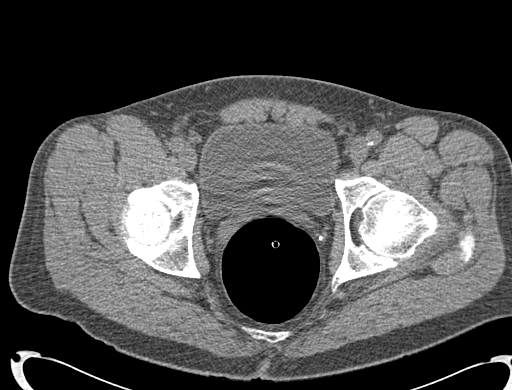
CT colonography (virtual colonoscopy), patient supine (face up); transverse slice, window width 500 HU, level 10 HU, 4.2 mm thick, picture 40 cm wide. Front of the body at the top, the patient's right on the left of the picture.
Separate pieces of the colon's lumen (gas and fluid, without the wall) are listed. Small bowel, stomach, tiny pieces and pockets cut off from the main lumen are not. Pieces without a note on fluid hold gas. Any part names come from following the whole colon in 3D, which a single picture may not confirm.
Pixels: a box is [left, top, right, bottom], an outline [x, y, x, y, ...], a point [x, y].
The slice lies about 17 cm below the iliac crests. The open lumen of the colon shows in one place.
1. Rectum, near the midline: [223, 220, 318, 322]; 7.3 cm wide.